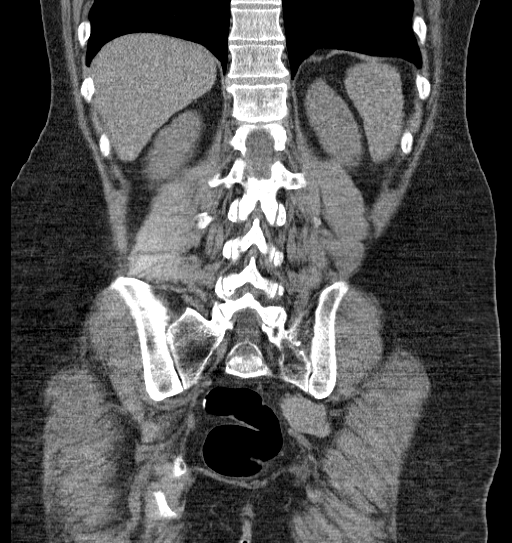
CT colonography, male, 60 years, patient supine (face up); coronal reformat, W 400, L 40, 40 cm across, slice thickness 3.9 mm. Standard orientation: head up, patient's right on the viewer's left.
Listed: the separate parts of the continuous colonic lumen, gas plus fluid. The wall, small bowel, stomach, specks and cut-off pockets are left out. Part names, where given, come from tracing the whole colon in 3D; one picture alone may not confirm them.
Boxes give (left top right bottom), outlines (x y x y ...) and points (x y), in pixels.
One piece of colon lumen.
1. Rectum near the sigmoid colon, near the midline: (204 389 280 474); 3.4 cm wide; filled with gas.